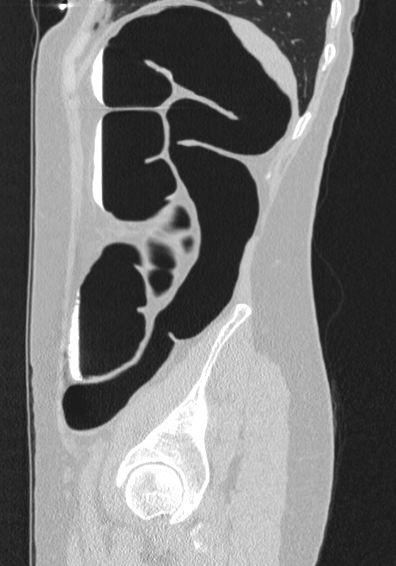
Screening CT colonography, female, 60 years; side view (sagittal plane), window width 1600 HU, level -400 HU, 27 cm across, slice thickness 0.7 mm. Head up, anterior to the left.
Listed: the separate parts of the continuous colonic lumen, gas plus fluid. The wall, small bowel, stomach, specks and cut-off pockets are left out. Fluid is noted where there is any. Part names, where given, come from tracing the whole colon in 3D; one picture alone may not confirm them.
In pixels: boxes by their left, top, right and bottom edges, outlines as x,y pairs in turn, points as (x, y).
Position: prone (lying on the front), as the fluid layers on the front side.
The plane lies 8 cm left of the midline. Colon lumen: 5 pieces.
1. Descending colon running into the left colic (splenic) flexure: outline (182,6,226,21,288,98,290,115,281,137,260,153,233,152,194,138,175,142,239,161,255,185,257,216,231,296,195,335,167,332,173,342,167,356,109,419,75,429,65,417,67,389,112,380,137,364,156,317,199,258,198,212,170,157,168,110,188,98,239,119,176,82,169,69,150,58,143,62,171,88,158,105,108,106,95,95,92,72,101,47,131,20); 4.9 cm wide; a little fluid, tagged (710 HU), up to 9 mm deep, fluid at (l=92, t=47, r=105, b=103).
2. Transverse colon: (l=68, t=243, r=145, b=379); 4.7 cm wide; 10% of it is fluid, tagged (570 HU), up to 10 mm deep, fluid at (l=68, t=300, r=82, b=379).
3. Transverse colon: (l=93, t=110, r=175, b=220); 4.0 cm wide; fluid fills about 10%, tagged (760 HU), up to 9 mm deep, fluid at (l=93, t=119, r=105, b=209).
4. Sigmoid colon: (l=149, t=246, r=173, b=292); 1.4 cm wide.
5. Sigmoid colon: (l=174, t=209, r=188, b=227); 0.9 cm wide.